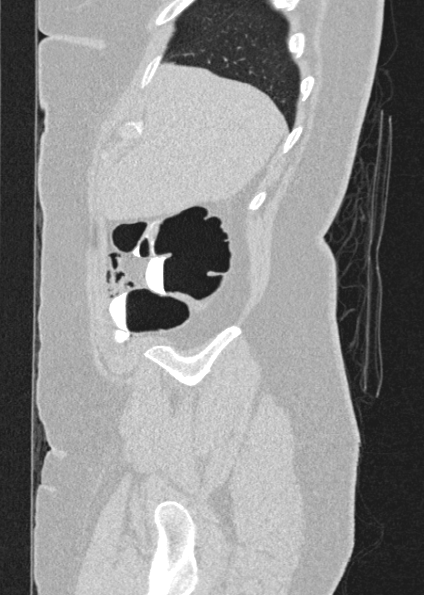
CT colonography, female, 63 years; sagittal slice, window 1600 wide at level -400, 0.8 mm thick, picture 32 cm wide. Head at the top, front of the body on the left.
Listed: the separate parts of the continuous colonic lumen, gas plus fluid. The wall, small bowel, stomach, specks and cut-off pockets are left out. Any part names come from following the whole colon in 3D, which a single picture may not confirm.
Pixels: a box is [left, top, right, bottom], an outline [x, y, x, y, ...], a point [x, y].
The fluid lies against the anterior wall of the bowel, so the patient is prone.
The plane lies 11 cm right of the midline. Colon lumen: 4 pieces.
1. Cecum: [109, 289, 188, 337]; 3.1 cm wide; 20% of it is fluid, contrast-tagged, about 1110 HU, up to 16 mm deep, fluid at [109, 292, 129, 337].
2. Hepatic flexure: [113, 222, 145, 251]; 1.8 cm wide; gas-filled, no fluid.
3. Hepatic flexure: [134, 239, 148, 256]; 0.9 cm wide; about 30% fluid, tagged (1010 HU), up to 6 mm deep, fluid at [134, 247, 141, 256].
4. Hepatic flexure running into the ascending colon: [146, 207, 229, 299]; 3.9 cm wide; fluid fills about 10%, contrast-tagged, about 1030 HU, up to 15 mm deep, fluid at [146, 257, 165, 293].